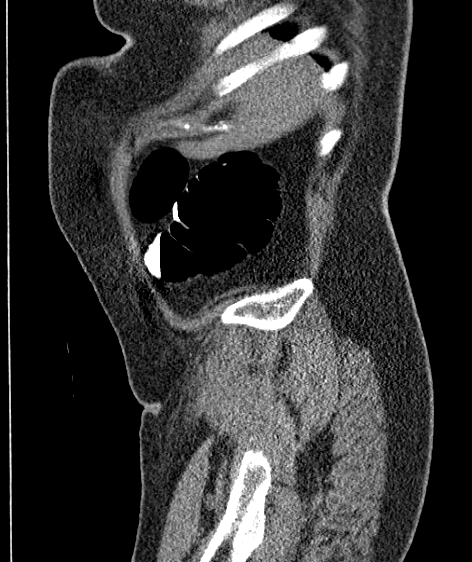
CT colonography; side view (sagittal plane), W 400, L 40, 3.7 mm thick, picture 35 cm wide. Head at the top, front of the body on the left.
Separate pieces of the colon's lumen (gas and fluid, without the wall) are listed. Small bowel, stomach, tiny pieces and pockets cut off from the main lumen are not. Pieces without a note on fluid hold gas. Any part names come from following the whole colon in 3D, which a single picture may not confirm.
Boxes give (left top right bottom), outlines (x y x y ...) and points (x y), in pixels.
The fluid lies against the anterior wall of the bowel, so the patient is prone (face down).
The plane lies 12 cm right of the midline. Colon lumen: 2 pieces.
| Part | Place | Width | Content |
| --- | --- | --- | --- |
| colonic loop | (132 151 186 220) | 3.3 cm | gas |
| colonic loop | outline (235 153 252 155 273 174 275 186 270 189 277 196 277 208 272 219 262 217 270 224 265 242 250 250 242 241 233 241 231 244 243 250 243 254 218 268 172 278 157 275 148 267 145 256 158 235 166 234 191 256 200 254 172 231 175 223 186 232 192 230 179 216 180 197 192 193 189 183 194 179 202 188 207 186 199 175 204 168 214 163 222 168 236 167 235 162 221 159) | 4.9 cm | fluid fills about 5%, tagged (1140 HU), up to 13 mm deep, fluid at (145 235 162 275) |